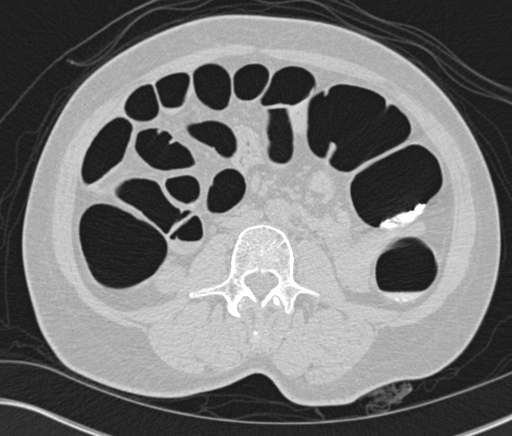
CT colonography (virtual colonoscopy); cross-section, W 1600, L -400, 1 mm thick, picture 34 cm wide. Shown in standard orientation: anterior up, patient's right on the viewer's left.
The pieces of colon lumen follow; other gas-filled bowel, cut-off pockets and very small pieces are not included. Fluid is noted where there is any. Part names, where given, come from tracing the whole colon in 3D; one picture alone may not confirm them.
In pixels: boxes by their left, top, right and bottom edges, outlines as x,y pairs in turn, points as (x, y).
Position: supine (lying on the back), as the fluid layers on the back side.
The slice lies about 6 cm above the iliac crests. The open lumen of the colon shows in 4 places.
| Part | Side | Place | Width | Content |
| --- | --- | --- | --- | --- |
| ascending colon | on the patient's right | (l=80, t=204, r=166, b=287) | 4.7 cm | gas |
| transverse colon | on the patient's left | (l=308, t=85, r=409, b=170) | 4.2 cm | gas |
| transverse colon | on the patient's left | (l=351, t=145, r=441, b=228) | 4.5 cm | fluid fills about 10%, tagged bright, near 710 HU, fluid at (l=381, t=203, r=425, b=228) |
| descending colon | on the patient's left | (l=376, t=239, r=436, b=301) | 3.5 cm | 10% of it is fluid, near 170 HU, up to 9 mm deep, fluid at (l=381, t=289, r=423, b=301) |